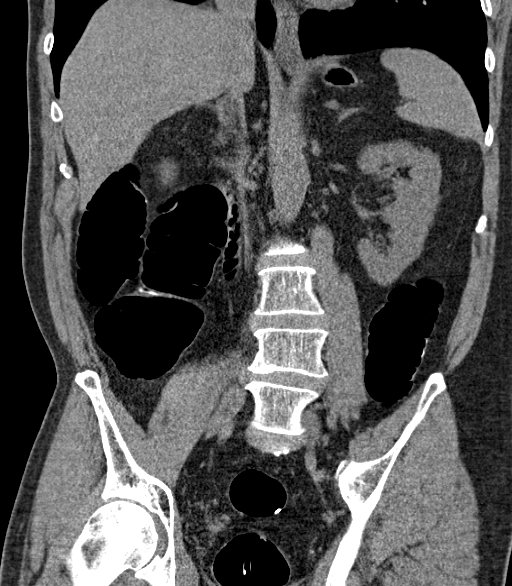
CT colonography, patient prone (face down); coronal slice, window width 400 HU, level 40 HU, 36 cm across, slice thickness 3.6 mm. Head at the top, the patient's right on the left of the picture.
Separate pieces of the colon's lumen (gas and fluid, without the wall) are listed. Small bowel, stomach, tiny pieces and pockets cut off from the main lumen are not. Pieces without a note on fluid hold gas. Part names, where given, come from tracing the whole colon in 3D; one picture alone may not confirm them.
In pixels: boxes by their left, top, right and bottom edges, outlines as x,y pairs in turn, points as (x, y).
Colon lumen: 6 pieces.
1. Colonic loop, on the patient's right: (l=78, t=173, r=144, b=302); 4.0 cm wide.
2. Colonic loop, on the patient's right: (l=95, t=297, r=202, b=377); 4.9 cm wide.
3. Colonic loop, on the patient's right: (l=144, t=187, r=226, b=296); 3.4 cm wide.
4. Rectum, near the midline: (l=215, t=535, r=288, b=585); 2.4 cm wide.
5. Colonic loop, near the midline: (l=231, t=471, r=284, b=514); 2.9 cm wide.
6. Colonic loop, on the patient's left: outline (422,283,436,286,439,299,432,296,430,299,435,303,433,319,424,314,420,317,431,323,431,327,421,337,418,363,403,383,409,384,408,389,392,400,374,398,366,383,372,322,388,303,395,309,401,307,389,298,393,291,410,286,420,292); 3.6 cm wide.